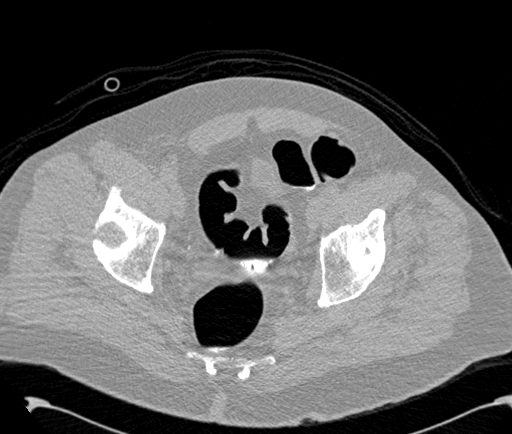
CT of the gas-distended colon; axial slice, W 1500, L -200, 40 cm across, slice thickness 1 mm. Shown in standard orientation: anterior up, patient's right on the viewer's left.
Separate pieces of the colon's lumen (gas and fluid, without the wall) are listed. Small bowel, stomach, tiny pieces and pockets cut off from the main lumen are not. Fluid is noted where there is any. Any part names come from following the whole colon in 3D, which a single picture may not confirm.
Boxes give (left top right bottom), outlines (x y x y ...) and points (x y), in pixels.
Patient supine (face up): fluid settles along the posterior wall.
Level: about 13 cm below the iliac crests. Colon lumen: 4 pieces.
Rectum at (194 284 262 353): 4.5 cm wide, 5% of it is fluid, contrast-tagged, about 200 HU, up to 7 mm deep, fluid at (201 345 228 353). Sigmoid colon, on the patient's right, at outline (225 170 233 170 238 181 232 186 222 178 216 181 235 198 235 208 225 211 222 221 224 224 233 220 245 223 243 241 258 227 261 243 268 247 269 224 264 221 263 211 271 206 286 214 282 216 288 224 287 242 277 256 270 257 272 261 262 273 249 275 238 263 245 257 231 256 223 246 216 247 204 229 200 217 200 190 209 175): 2.3 cm wide, fluid fills about 10%, tagged bright, near 620 HU, up to 17 mm deep, fluid at (238 254 272 275). Sigmoid colon, near the midline, at (273 141 313 185): 2.2 cm wide, gas-filled; some tagged residue lies along the wall. Sigmoid colon, on the patient's left, at outline (321 136 336 140 336 144 348 149 354 158 354 162 349 166 347 172 339 177 321 171 320 175 323 181 314 165 311 153 314 143): 2.4 cm wide.